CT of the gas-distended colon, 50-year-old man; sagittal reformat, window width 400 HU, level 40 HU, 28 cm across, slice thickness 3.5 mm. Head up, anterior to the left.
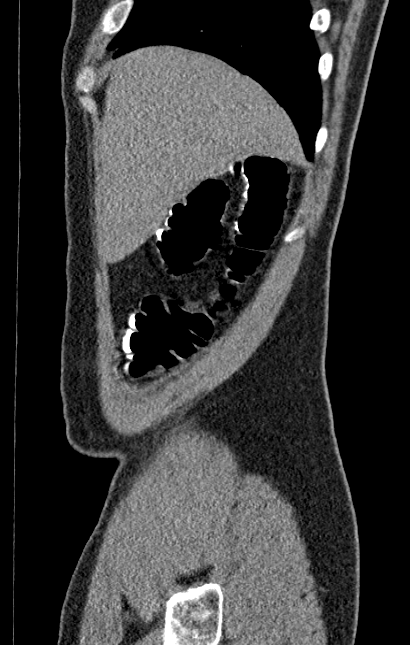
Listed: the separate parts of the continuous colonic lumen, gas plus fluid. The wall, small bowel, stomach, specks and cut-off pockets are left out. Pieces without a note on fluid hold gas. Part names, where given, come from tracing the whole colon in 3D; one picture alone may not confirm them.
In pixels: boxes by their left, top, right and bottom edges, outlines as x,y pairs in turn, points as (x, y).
Position: prone (lying on the front), as the fluid layers on the anterior side.
The plane lies 13 cm right of the midline. The open lumen of the colon shows in 5 places.
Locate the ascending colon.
(l=229, t=249, r=260, b=273), 1.5 cm wide; hepatic flexure running into the ascending colon, (l=234, t=159, r=286, b=234), 2.4 cm wide, a little fluid, up to 5 mm deep, fluid at (l=234, t=220, r=240, b=230); (l=237, t=237, r=269, b=248), 0.7 cm wide.
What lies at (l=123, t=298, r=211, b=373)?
Cecum, 2.8 cm wide, fluid fills about 10%, tagged bright, near 590 HU, fluid at (l=123, t=315, r=140, b=352).
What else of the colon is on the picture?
Transverse colon near the hepatic flexure, outline (209,181,221,182,227,190,227,198,223,201,217,220,220,230,215,244,205,246,200,257,187,260,190,269,183,270,166,260,158,244,164,246,166,241,163,233,168,236,174,230,169,223,170,218,175,216,174,207,179,205,186,208,190,195), 3.0 cm wide, gas-filled; some tagged residue lies along the wall.